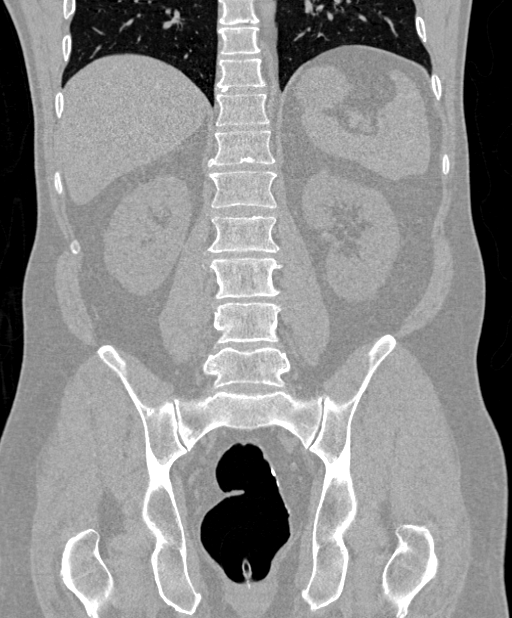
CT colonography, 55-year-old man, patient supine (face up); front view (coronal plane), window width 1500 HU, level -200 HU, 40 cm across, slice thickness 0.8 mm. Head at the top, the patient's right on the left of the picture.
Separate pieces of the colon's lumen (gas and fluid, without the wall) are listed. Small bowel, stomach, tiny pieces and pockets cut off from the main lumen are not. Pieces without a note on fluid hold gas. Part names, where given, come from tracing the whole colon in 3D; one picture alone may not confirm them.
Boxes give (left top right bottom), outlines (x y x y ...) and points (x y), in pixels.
The open lumen of the colon shows in one place.
1. Rectum near the sigmoid colon, near the midline: (201 444 289 581); 5.2 cm wide; gas-filled; some tagged residue lies along the wall.